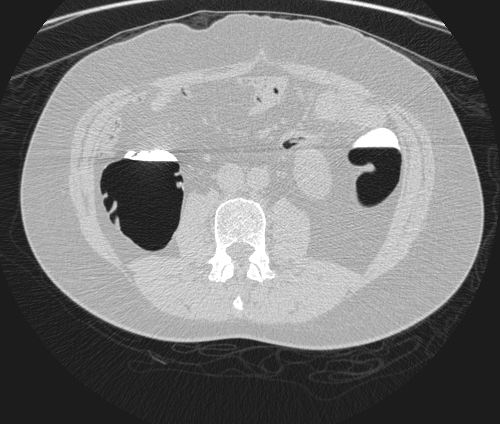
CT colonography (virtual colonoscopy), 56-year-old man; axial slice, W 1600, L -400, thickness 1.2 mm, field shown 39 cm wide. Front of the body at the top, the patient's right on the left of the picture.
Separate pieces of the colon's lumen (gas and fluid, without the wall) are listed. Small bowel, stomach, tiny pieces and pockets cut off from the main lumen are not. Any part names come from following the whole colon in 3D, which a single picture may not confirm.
Positions are pixels; a box gives two corners and an outline is an SVG path.
Patient prone (lying on the front): fluid settles along the anterior wall.
Level: about 4 cm above the iliac crests. 2 separate pieces of colon lumen.
Ascending colon, on the patient's right, at x1=101 y1=150 x2=182 y2=250: 4.9 cm wide, about 10% fluid, tagged bright, near 1950 HU, up to 11 mm deep, fluid at x1=124 y1=150 x2=175 y2=163. Descending colon, on the patient's left, at x1=349 y1=128 x2=400 y2=205: 2.8 cm wide, fluid fills about 25%, tagged bright, near 770 HU, up to 18 mm deep, fluid at x1=353 y1=128 x2=399 y2=150.
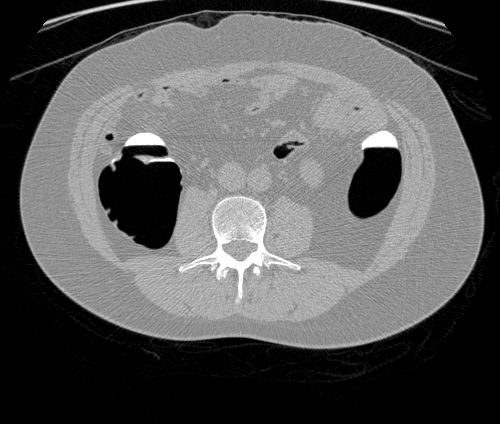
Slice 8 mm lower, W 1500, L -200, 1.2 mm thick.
The open lumen of the colon shows in 2 places.
Ascending colon near the cecum, on the patient's right, at x1=99 y1=133 x2=181 y2=248: 5.3 cm wide, 5% of it is fluid, contrast-tagged, about 1690 HU, up to 12 mm deep, fluid at x1=126 y1=133 x2=163 y2=147. Descending colon, on the patient's left, at x1=349 y1=130 x2=400 y2=217: 3.4 cm wide, fluid fills about 15%, tagged bright, near 760 HU, up to 16 mm deep, fluid at x1=362 y1=130 x2=397 y2=149.
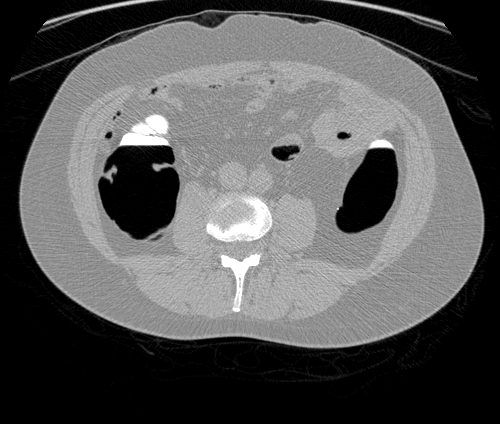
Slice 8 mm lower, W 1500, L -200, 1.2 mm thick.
Colon lumen: 2 pieces.
Ascending colon near the cecum, on the patient's right, at x1=99 y1=123 x2=178 y2=238: 5.1 cm wide, 10% of it is fluid, tagged bright, near 1470 HU, up to 20 mm deep, fluid at x1=121 y1=123 x2=167 y2=147. Descending colon, on the patient's left, at outline M375 140H385L392 146L397 171L394 197L378 222L358 231H344L338 226L336 215L343 206L349 181Z: 3.7 cm wide, fluid fills about 5%, contrast-tagged, about 710 HU, up to 8 mm deep, fluid at x1=369 y1=140 x2=392 y2=149.